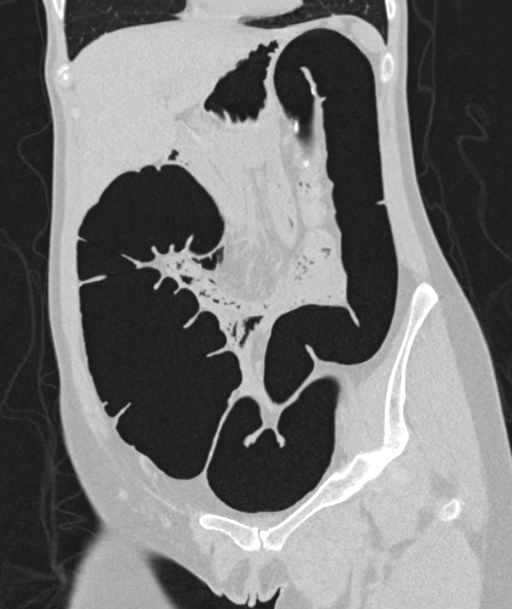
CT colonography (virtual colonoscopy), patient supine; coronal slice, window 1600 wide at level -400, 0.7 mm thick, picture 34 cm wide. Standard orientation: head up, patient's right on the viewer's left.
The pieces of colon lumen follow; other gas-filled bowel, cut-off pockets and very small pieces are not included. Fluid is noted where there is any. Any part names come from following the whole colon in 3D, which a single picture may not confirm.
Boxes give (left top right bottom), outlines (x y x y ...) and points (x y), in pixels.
3 separate pieces of colon lumen.
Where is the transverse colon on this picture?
Near the midline, outline (327 378 337 385 333 446 328 465 313 488 282 510 241 511 221 500 209 484 208 468 223 424 236 402 243 397 253 400 261 421 242 444 247 449 264 430 271 429 281 449 286 444 278 429 282 412 310 384), 4.3 cm wide.
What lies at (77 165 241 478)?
Hepatic flexure and cecum, joined on this picture, 6.7 cm wide.
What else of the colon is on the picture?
Stretch from the junction of the sigmoid and descending colon to the splenic flexure, on the patient's left, outline (313 29 333 30 344 36 371 68 382 187 382 198 375 203 385 207 396 261 396 291 385 336 369 358 351 364 323 360 305 343 312 369 285 400 277 403 267 392 264 376 267 346 280 316 305 305 336 306 346 309 354 324 360 326 347 298 342 232 336 219 334 182 327 172 322 105 327 97 319 95 310 69 300 66 313 98 309 131 301 136 299 119 289 116 275 87 275 68 281 53 292 40), 3.7 cm wide.